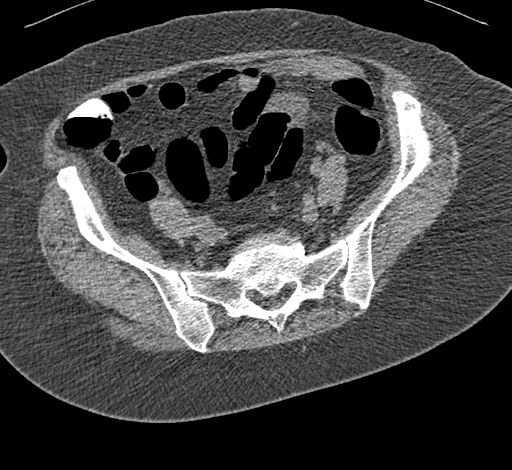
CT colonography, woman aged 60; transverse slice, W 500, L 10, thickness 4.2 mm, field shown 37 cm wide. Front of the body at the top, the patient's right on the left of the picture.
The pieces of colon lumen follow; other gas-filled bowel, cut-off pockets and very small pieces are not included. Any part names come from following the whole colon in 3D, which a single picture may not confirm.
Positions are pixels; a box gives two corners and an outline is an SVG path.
Position: prone (lying on the front), as the fluid layers on the front side.
Level: about 4 cm below the top of the iliac crests. Colon lumen: 3 pieces.
1. Colonic loop, on the patient's right: x1=65 y1=100 x2=111 y2=142; 2.7 cm wide; about 40% fluid, tagged (910 HU), up to 15 mm deep, fluid at x1=69 y1=100 x2=111 y2=120.
2. Colonic loop, on the patient's right: x1=168 y1=141 x2=205 y2=197; 2.4 cm wide; gas only.
3. Colonic loop, on the patient's left: x1=337 y1=109 x2=377 y2=152; 2.6 cm wide; gas only.